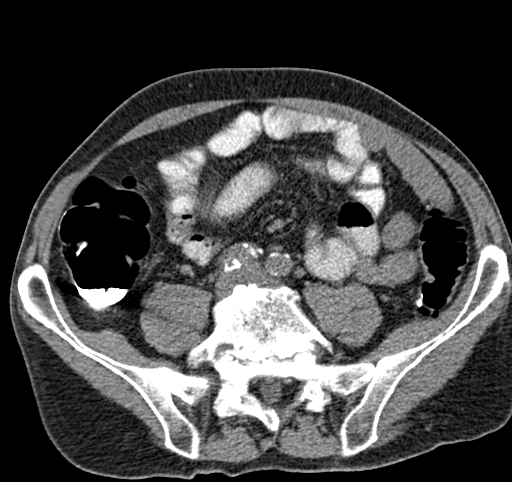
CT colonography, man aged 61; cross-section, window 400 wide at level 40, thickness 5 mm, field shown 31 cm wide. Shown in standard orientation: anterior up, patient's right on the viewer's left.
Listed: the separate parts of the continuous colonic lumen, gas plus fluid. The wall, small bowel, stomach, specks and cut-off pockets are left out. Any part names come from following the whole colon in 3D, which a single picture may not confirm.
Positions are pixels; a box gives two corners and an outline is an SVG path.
The fluid lies against the posterior wall of the bowel, so the patient is supine.
Height: about 4 cm below the top of the iliac crests. The open lumen of the colon shows in 2 places.
1. Ascending colon near the cecum, on the patient's right: outline M90 181L98 182L111 193H132L146 208L144 221L118 207L111 210L119 221L142 227L148 244L140 256L133 257L125 249L121 252L131 280L120 299L106 304L89 301L79 292L71 266L70 252L76 257L81 254L90 246V237L64 239L61 233L69 211L102 210L104 195L90 202L75 201L79 188Z; 3.1 cm wide; fluid fills about 10%, tagged (1570 HU), up to 12 mm deep, fluid at x1=78 y1=286 x2=126 y2=304.
2. Sigmoid colon near the descending colon, on the patient's left: outline M437 218L445 220L451 228L463 233L462 238L457 236L452 241L458 246L465 247L462 250L465 255L463 261L455 267L456 274L452 277L446 293L442 294L444 301L439 306L430 304L423 297L424 288L434 285L437 278L425 260L424 246L431 240L422 237V234L430 223L429 220Z; 2.0 cm wide; gas only.